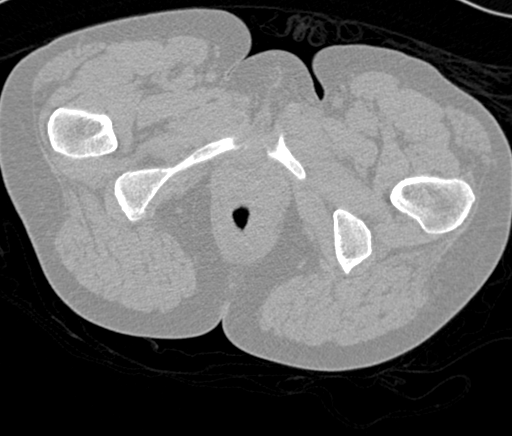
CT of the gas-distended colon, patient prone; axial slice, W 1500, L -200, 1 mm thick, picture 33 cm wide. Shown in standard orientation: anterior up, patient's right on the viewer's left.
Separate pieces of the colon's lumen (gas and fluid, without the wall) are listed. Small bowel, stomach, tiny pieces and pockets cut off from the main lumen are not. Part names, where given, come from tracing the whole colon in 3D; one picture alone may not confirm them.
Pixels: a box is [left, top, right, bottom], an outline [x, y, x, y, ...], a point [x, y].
The slice lies about 17 cm below the top of the iliac crests. Colon lumen: one piece.
| Part | Side | Place | Width | Content |
| --- | --- | --- | --- | --- |
| rectum | near the midline | [233, 208, 247, 227] | 0.9 cm | no fluid |